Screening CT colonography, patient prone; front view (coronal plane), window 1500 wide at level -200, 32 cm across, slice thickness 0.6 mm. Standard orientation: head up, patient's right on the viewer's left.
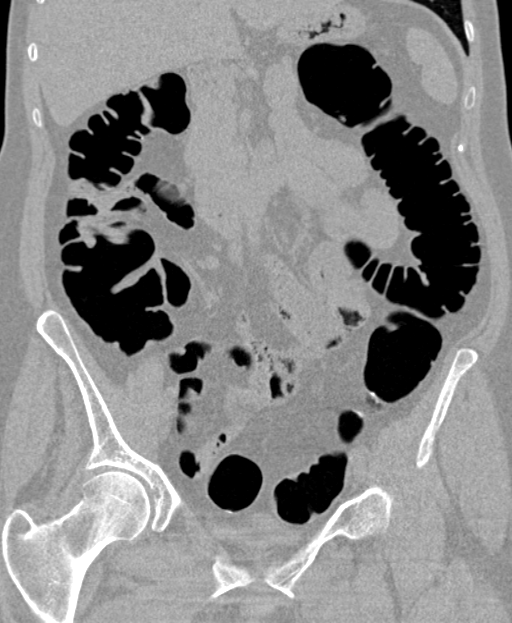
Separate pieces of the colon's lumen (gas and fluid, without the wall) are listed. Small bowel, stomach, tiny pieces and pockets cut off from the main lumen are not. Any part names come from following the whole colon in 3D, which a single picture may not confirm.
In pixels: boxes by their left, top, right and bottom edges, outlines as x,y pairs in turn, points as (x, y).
12 separate pieces of colon lumen.
Cecum, on the patient's right, at outline (136,230,149,235,153,250,148,259,128,271,109,291,116,294,132,287,153,269,159,278,162,302,145,306,144,310,164,312,171,329,165,337,148,338,139,350,127,353,116,339,106,341,95,333,76,310,66,292,63,274,66,270,80,272,83,266,65,264,62,252,71,243,82,242,93,248,96,235,112,244,128,244,129,235): 2.9 cm wide, filled with gas. Transverse colon running into the hepatic flexure, on the patient's right, at outline (130,92,138,96,142,106,139,122,148,131,142,133,134,129,139,137,125,136,140,145,135,155,126,150,120,152,132,159,128,172,109,167,108,170,120,178,115,184,93,182,85,177,72,178,70,155,86,158,70,146,73,134,86,130,93,136,88,123,94,115,99,115,109,125,104,111,117,120,117,111,107,102,113,96,125,96): 2.2 cm wide, filled with gas. Hepatic flexure, on the patient's right, at outline (167,73,176,74,182,79,185,88,183,99,189,113,186,126,175,133,160,126,153,126,154,110,141,90,142,87,158,90,162,81,161,75): 2.1 cm wide, filled with gas. Sigmoid colon, near the midline, at (l=209, t=455, r=261, b=509): 2.9 cm wide, gas-filled, no fluid. Sigmoid colon, on the patient's left, at outline (342,454,346,461,341,489,328,506,321,512,308,508,309,516,303,522,285,520,278,512,276,487,284,480,297,482,301,473,308,475,311,467,316,466,321,457,337,457): 2.3 cm wide, filled with gas. Descending colon running into the splenic flexure, on the patient's left, at (l=298, t=43, r=390, b=126): 4.2 cm wide, gas only. Sigmoid colon, on the patient's left, at (l=339, t=412, r=361, b=440): 1.3 cm wide, filled with gas. Transverse colon, on the patient's left, at (l=346, t=242, r=369, b=266): 1.2 cm wide, no fluid. Transverse colon near the splenic flexure, on the patient's left, at outline (400,116,409,124,403,136,417,127,425,134,418,146,429,138,437,142,431,154,441,156,434,164,445,160,450,169,438,183,457,185,451,195,461,194,469,207,459,214,470,216,462,224,472,223,477,233,469,246,478,247,478,261,460,265,477,267,474,282,466,293,459,290,463,302,457,310,442,303,439,316,387,297,396,267,402,267,404,281,411,267,424,287,430,284,412,250,422,233,407,227,398,209,403,198,392,195,382,170,371,163,375,154,367,155,362,142,365,134): 3.2 cm wide, no fluid. Transverse colon, on the patient's left, at (l=363, t=260, r=377, b=279): 0.6 cm wide, no fluid. Junction of the sigmoid and descending colon, on the patient's left, at (l=365, t=313, r=441, b=401): 3.7 cm wide, gas-filled, no fluid. Transverse colon, on the patient's left, at (l=373, t=264, r=390, b=292): 0.8 cm wide, gas only.